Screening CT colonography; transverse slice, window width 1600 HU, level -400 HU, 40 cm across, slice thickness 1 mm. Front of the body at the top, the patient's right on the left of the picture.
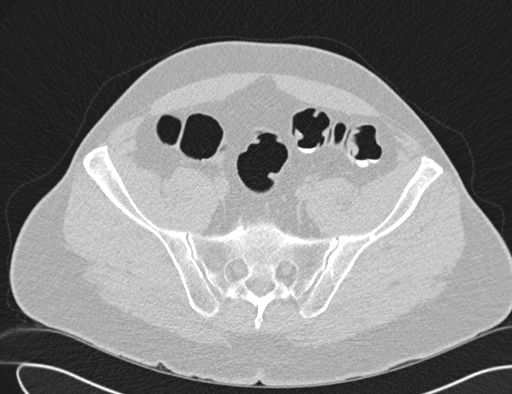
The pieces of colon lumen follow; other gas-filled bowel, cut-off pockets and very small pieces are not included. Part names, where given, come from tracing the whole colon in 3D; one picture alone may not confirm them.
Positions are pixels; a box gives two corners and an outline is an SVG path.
Position: supine (lying on the back), as the fluid layers on the back side.
The slice lies about 7 cm below the iliac crests. Colon lumen: 6 pieces.
1. Cecum, on the patient's right: x1=157 y1=115 x2=180 y2=143; 1.7 cm wide; filled with gas.
2. Cecum, on the patient's right: x1=180 y1=114 x2=222 y2=159; 2.9 cm wide; gas-filled, no fluid.
3. Rectosigmoid region, near the midline: outline M265 133L274 135L275 141L285 147L286 158L277 171L267 173L266 177L272 183L268 188L260 191L245 184L238 172L237 164L239 156L246 152L251 144H258L261 141L258 137Z; 2.5 cm wide; no fluid.
4. Sigmoid colon, on the patient's left: x1=293 y1=109 x2=328 y2=147; 1.6 cm wide; gas-filled; some tagged residue lies along the wall.
5. Sigmoid colon, on the patient's left: x1=335 y1=123 x2=344 y2=142; 0.7 cm wide; no fluid.
6. Junction of the sigmoid and descending colon, on the patient's left: x1=355 y1=126 x2=380 y2=166; 1.7 cm wide; about 20% fluid, tagged (600 HU), up to 7 mm deep, fluid at x1=355 y1=158 x2=377 y2=166.